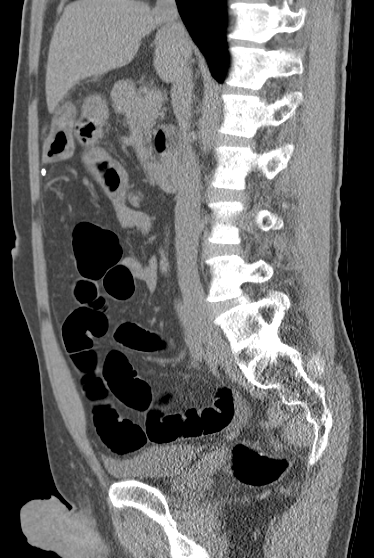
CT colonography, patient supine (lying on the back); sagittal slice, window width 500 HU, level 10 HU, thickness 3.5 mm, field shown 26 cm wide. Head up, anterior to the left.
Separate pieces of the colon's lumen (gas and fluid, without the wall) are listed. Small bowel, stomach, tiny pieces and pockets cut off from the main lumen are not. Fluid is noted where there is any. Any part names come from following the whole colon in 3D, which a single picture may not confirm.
Pixels: a box is [left, top, right, bottom], an outline [x, y, x, y, ...], a point [x, y].
The plane lies 2 cm right of the midline. Colon lumen: 3 pieces.
1. Transverse colon: [73, 223, 120, 278]; 2.6 cm wide.
2. Sigmoid colon: [88, 379, 103, 395]; 0.8 cm wide.
3. Rectum: outline [238, 446, 242, 446, 248, 453, 253, 452, 256, 454, 256, 458, 259, 457, 276, 462, 282, 461, 285, 466, 276, 477, 268, 482, 250, 483, 243, 481, 236, 474, 237, 467, 235, 466, 237, 463, 235, 460, 235, 451]; 1.9 cm wide.